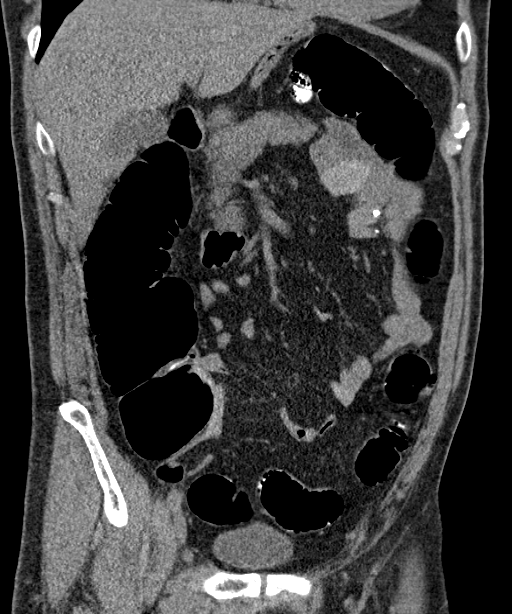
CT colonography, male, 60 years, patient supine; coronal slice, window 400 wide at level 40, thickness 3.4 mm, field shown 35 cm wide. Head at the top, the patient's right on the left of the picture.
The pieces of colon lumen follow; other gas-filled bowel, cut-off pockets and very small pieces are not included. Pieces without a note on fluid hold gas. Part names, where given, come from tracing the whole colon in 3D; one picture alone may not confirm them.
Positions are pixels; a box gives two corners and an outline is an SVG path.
The open lumen of the colon shows in 9 places.
Ascending colon near the right colic (hepatic) flexure, on the patient's right, at x1=85 y1=145 x2=195 y2=394: 5.4 cm wide. Cecum near the ascending colon, on the patient's right, at x1=120 y1=367 x2=210 y2=458: 4.8 cm wide. Sigmoid colon, on the patient's right, at x1=189 y1=476 x2=247 y2=523: 2.7 cm wide. Sigmoid colon, on the patient's left, at outline M275 473H283L290 481L298 484L302 494L305 490L308 495L335 494L334 498H340V510L338 513L334 512L335 516L331 521L328 516L319 527H287L271 513L262 499L265 483Z: 2.5 cm wide, gas-filled; some tagged residue lies along the wall. Descending colon running into the splenic flexure, on the patient's left, at outline M323 35L335 37L374 60L410 93L412 103H419L425 110L430 121L424 130L430 131V151L422 172L403 173L397 162L405 153L385 157L377 150V141L371 143L363 136L358 122L362 109H355L354 115H350L327 106L320 96L323 89H314L311 71H302L310 85V96L306 101L295 98L291 87L294 72L302 70L295 63L310 43Z: 4.0 cm wide, about 5% fluid, tagged (670 HU), fluid at x1=291 y1=71 x2=311 y2=101. Sigmoid colon, on the patient's left, at outline M376 440L388 446L398 458L393 463V466L384 473V478L378 480L379 476L376 475L375 480L369 483L362 479L357 469V463L361 453L369 442Z: 2.1 cm wide. Junction of the sigmoid and descending colon, on the patient's left, at outline M389 379H392L393 381L403 385L407 390H409L412 393L413 396L407 399L406 401L404 399H397L393 397L387 389L388 384H394L392 381L389 382Z: 1.0 cm wide. Sigmoid colon, on the patient's left, at x1=394 y1=356 x2=427 y2=384: 1.6 cm wide. Descending colon, on the patient's left, at x1=410 y1=224 x2=439 y2=273: 1.6 cm wide.